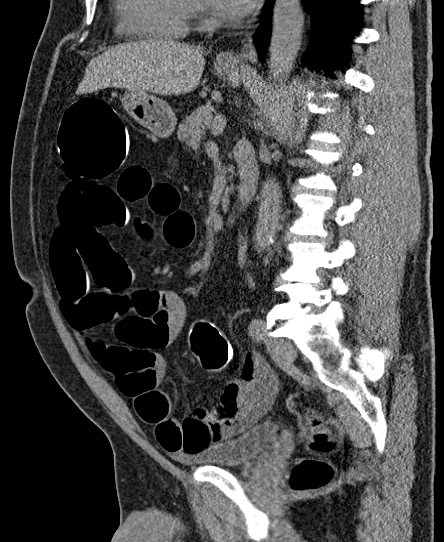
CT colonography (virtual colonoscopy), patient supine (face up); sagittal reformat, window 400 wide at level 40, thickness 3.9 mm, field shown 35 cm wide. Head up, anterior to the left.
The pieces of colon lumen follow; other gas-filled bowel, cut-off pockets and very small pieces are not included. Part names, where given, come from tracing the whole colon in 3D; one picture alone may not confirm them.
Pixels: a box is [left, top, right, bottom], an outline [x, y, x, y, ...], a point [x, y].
The plane lies 2 cm left of the midline. 3 separate pieces of colon lumen.
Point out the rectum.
[292, 462, 330, 487], 1.9 cm wide, gas only.
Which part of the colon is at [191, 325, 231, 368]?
Sigmoid colon, 2.3 cm wide, fluid fills about 5%, tagged bright, near 1030 HU, up to 6 mm deep, fluid at [224, 347, 231, 363].
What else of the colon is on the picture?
Transverse colon, [58, 99, 124, 176], 5.0 cm wide, gas-filled; some tagged residue lies along the wall.